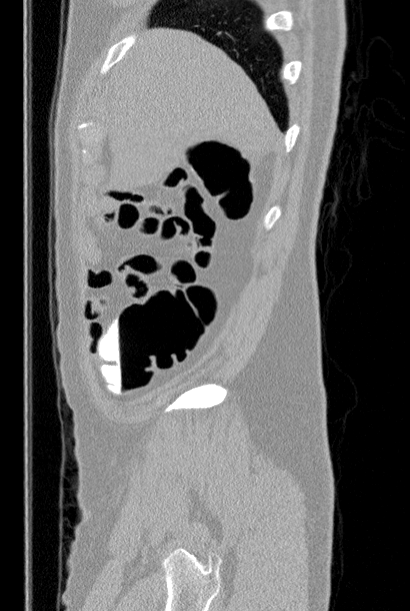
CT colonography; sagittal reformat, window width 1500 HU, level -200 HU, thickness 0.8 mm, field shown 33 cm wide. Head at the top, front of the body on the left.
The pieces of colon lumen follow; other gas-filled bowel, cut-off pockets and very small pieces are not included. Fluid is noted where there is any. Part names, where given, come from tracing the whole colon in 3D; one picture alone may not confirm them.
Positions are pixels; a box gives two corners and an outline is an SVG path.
The fluid lies against the anterior wall of the bowel, so the patient is prone.
The plane lies 14 cm right of the midline. Colon lumen: 2 pieces.
1. Stretch from the ascending colon to the cecum: outline M191 287L209 290L215 302L213 317L207 323L200 320L203 331L193 346L184 349L181 360L172 352V362L167 367L158 366L157 356L149 354V364L143 368L151 372L146 383L110 388L101 370L104 360L99 344L116 316L129 306L145 305L159 292H168L175 298L180 291L200 320L199 311L187 294Z; 4.6 cm wide; fluid fills about 15%, contrast-tagged, about 860 HU, up to 19 mm deep, fluid at x1=99 y1=315 x2=122 y2=388.
2. Hepatic flexure running into the ascending colon: outline M204 142H215L232 148L248 164L247 180L251 189V201L242 217L234 219L227 216L219 202L229 191L212 195L190 163L189 151Z; 3.5 cm wide.